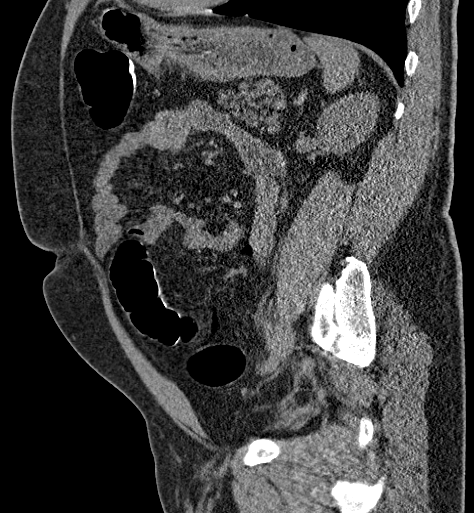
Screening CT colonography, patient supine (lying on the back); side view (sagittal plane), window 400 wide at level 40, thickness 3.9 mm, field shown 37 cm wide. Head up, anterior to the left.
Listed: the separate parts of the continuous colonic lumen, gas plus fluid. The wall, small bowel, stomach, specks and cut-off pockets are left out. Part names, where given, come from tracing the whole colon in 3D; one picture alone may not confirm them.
In pixels: boxes by their left, top, right and bottom edges, outlines as x,y pairs in turn, points as (x, y).
The plane lies 6 cm left of the midline. 3 separate pieces of colon lumen.
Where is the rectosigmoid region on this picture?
(l=191, t=347, r=242, b=384), 2.8 cm wide, gas-filled, no fluid.
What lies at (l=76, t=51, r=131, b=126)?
Transverse colon, 3.5 cm wide, gas-filled; some tagged residue lies along the wall.
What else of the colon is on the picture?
Sigmoid colon, outline (127,243,137,244,143,255,135,258,149,263,151,267,157,291,150,300,159,300,165,312,175,313,182,326,189,322,193,330,188,337,183,336,182,330,172,343,164,342,151,332,143,332,134,323,132,315,139,308,125,308,111,278,113,263), 3.0 cm wide, gas, with bright residue at its wall.